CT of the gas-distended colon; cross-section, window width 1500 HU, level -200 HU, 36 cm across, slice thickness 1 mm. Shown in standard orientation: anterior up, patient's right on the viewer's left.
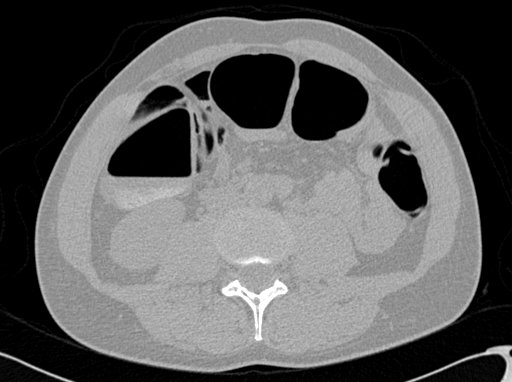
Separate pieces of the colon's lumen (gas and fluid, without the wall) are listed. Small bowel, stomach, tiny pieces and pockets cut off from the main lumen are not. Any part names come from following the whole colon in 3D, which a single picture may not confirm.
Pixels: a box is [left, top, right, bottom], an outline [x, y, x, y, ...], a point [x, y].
Patient supine: fluid settles along the posterior wall.
Level: about 3 cm above the top of the iliac crests. Colon lumen: 5 pieces.
1. Ascending colon, on the patient's right: [102, 109, 192, 208]; 5.1 cm wide; about 35% fluid, not tagged, about 90 HU, up to 28 mm deep, fluid at [102, 169, 192, 208].
2. Ascending colon, on the patient's right: outline [163, 86, 175, 88, 182, 94, 182, 96, 173, 99, 168, 104, 162, 107, 156, 106, 153, 109, 148, 109, 147, 105, 143, 104, 143, 101, 150, 93, 157, 88]; 1.4 cm wide; no fluid.
3. Transverse colon, near the midline: [210, 54, 293, 137]; 4.8 cm wide; a little fluid, not tagged, about 60 HU, up to 7 mm deep, fluid at [246, 128, 266, 137].
4. Transverse colon, on the patient's left: [292, 61, 367, 139]; 4.4 cm wide; no fluid.
5. Descending colon, on the patient's left: outline [396, 142, 402, 142, 409, 147, 409, 149, 402, 147, 397, 149, 400, 153, 406, 156, 412, 155, 415, 158, 426, 194, 425, 204, 412, 210, 401, 208, 382, 187, 379, 180, 380, 170, 390, 162, 390, 157, 384, 158, 384, 155]; 2.8 cm wide; no fluid.
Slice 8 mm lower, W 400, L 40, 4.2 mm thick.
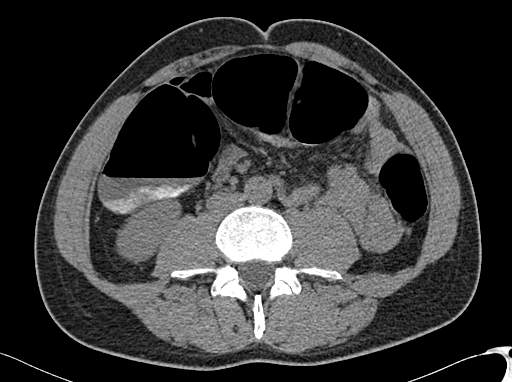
The open lumen of the colon shows in 6 places.
1. Ascending colon, on the patient's right: outline [162, 86, 172, 87, 183, 96, 190, 151, 206, 165, 203, 179, 179, 197, 154, 200, 125, 213, 108, 209, 99, 194, 99, 177, 105, 172, 129, 117, 148, 95]; 5.6 cm wide; about 30% fluid, untagged (70 HU), up to 29 mm deep, fluid at [99, 173, 203, 213].
2. Ascending colon, on the patient's right: outline [191, 96, 199, 100, 209, 110, 217, 126, 217, 144, 214, 151, 209, 156, 203, 151, 198, 142, 198, 135, 194, 125, 190, 105]; 1.5 cm wide; gas-filled, no fluid.
3. Transverse colon, near the midline: [213, 56, 296, 121]; 4.2 cm wide; gas-filled, no fluid.
4. Transverse colon, near the midline: [265, 102, 284, 130]; 0.8 cm wide; filled with gas.
5. Transverse colon, on the patient's left: [290, 63, 366, 142]; 3.5 cm wide; filled with gas.
6. Descending colon, on the patient's left: [381, 156, 425, 213]; 2.4 cm wide; gas-filled, no fluid.
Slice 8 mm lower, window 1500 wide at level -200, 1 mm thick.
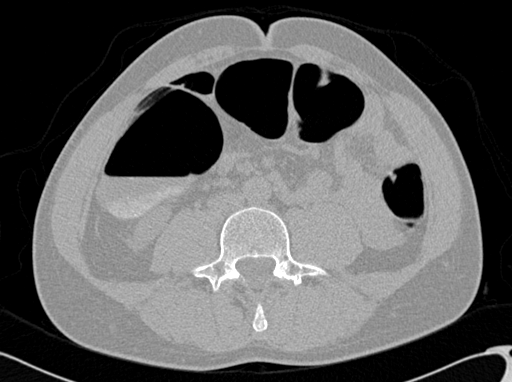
4 separate pieces of colon lumen.
1. Ascending colon, on the patient's right: outline [176, 90, 200, 100, 216, 117, 222, 135, 218, 157, 202, 172, 184, 175, 191, 182, 180, 197, 136, 218, 123, 218, 105, 210, 97, 187, 116, 144, 157, 97]; 5.6 cm wide; about 30% fluid, untagged (80 HU), up to 33 mm deep, fluid at [97, 173, 191, 219].
2. Transverse colon, near the midline: [215, 59, 292, 138]; 4.5 cm wide; filled with gas.
3. Transverse colon, on the patient's left: [293, 64, 363, 141]; 3.4 cm wide; filled with gas.
4. Descending colon, on the patient's left: [383, 164, 422, 217]; 2.5 cm wide; filled with gas.